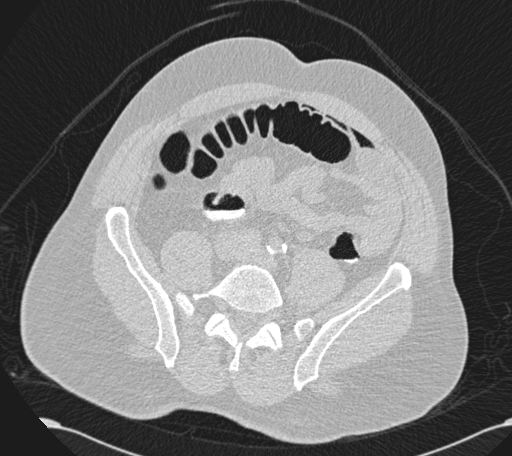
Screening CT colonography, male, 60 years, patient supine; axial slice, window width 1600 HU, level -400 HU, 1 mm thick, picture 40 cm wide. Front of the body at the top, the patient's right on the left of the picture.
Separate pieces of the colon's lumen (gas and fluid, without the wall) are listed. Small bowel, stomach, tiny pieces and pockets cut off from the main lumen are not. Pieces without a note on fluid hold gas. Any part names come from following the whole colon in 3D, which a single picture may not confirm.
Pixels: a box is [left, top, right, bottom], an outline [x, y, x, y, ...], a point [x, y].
Height: about 4 cm below the top of the iliac crests. 8 separate pieces of colon lumen.
1. Loop of colon, on the patient's right: [154, 175, 163, 187]; 0.6 cm wide.
2. Loop of colon, on the patient's right: [160, 132, 189, 172]; 2.0 cm wide.
3. Loop of colon, on the patient's right: [192, 150, 216, 177]; 1.6 cm wide.
4. Loop of colon, on the patient's right: outline [208, 134, 212, 136, 221, 149, 222, 155, 220, 157, 213, 154, 203, 143, 203, 137]; 0.9 cm wide.
5. Loop of colon, near the midline: [215, 122, 231, 146]; 0.7 cm wide.
6. Loop of colon, near the midline: outline [232, 117, 236, 117, 239, 119, 246, 134, 246, 139, 242, 143, 236, 140, 228, 123, 228, 119]; 0.9 cm wide.
7. Loop of colon, on the patient's left: outline [288, 102, 295, 102, 298, 110, 306, 110, 309, 116, 320, 115, 321, 125, 328, 122, 344, 134, 349, 142, 346, 156, 330, 162, 319, 159, 310, 150, 304, 151, 293, 142, 281, 141, 273, 134, 272, 118, 268, 120, 266, 135, 262, 136, 254, 113, 250, 131, 244, 114, 248, 110, 254, 112, 263, 105, 274, 110, 279, 105, 284, 107]; 2.7 cm wide.
8. Loop of colon, on the patient's left: outline [343, 233, 346, 233, 348, 235, 350, 234, 353, 249, 358, 256, 350, 258, 338, 258, 333, 257, 330, 254, 330, 249, 336, 245, 337, 239]; 1.4 cm wide; gas-filled; some tagged residue lies along the wall.